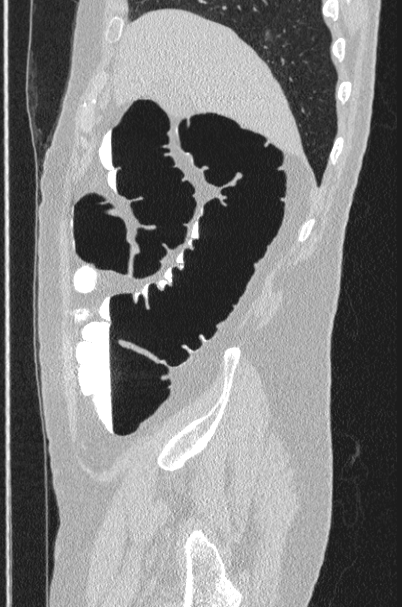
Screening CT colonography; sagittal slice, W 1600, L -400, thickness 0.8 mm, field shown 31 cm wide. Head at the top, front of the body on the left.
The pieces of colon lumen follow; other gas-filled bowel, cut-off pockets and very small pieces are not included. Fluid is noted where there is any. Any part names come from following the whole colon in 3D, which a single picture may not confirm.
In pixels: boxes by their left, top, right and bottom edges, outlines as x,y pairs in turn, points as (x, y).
Position: prone, as the fluid layers on the anterior side.
The plane lies 12 cm right of the midline. Colon lumen: 3 pieces.
1. Transverse colon: (l=71, t=194, r=129, b=273); 3.8 cm wide; under 5% fluid, tagged (210 HU), up to 2 mm deep, fluid at (l=71, t=218, r=73, b=232).
2. Stretch from the right colic (hepatic) flexure to the cecum: outline (211,113,257,133,265,148,270,144,281,152,276,168,285,178,278,198,281,221,213,334,200,333,194,349,180,345,185,360,170,365,130,340,115,341,166,367,159,379,168,380,169,390,134,431,110,432,93,396,82,391,76,342,83,339,84,325,113,323,99,313,107,297,131,294,136,305,134,294,146,286,163,291,158,283,167,280,169,269,185,268,177,258,194,249,189,240,199,239,191,234,204,205,216,198,227,206,221,191,243,174,237,171,220,186,209,183,204,172,209,167,197,166,180,140,183,120,188,128,193,116); 5.3 cm wide; fluid fills about 15%, tagged bright, near 1600 HU, up to 31 mm deep, fluid at (l=191, t=221, r=200, b=238), (l=177, t=252, r=185, b=267), (l=158, t=269, r=173, b=286), (l=134, t=287, r=149, b=296), (l=99, t=297, r=111, b=321) and (l=75, t=323, r=114, b=432).
3. Transverse colon: outline (137,100,150,100,165,113,168,141,160,146,169,150,162,154,169,156,172,167,183,174,181,182,188,181,194,189,191,196,195,201,192,216,182,223,186,227,183,241,173,248,162,242,165,255,158,260,159,267,142,277,133,274,135,256,141,251,136,241,138,229,152,230,157,226,141,223,133,212,131,202,142,200,143,196,127,198,111,187,109,170,99,154,108,131,121,122); 4.5 cm wide; about 5% fluid, tagged (1100 HU), fluid at (l=99, t=130, r=118, b=191).